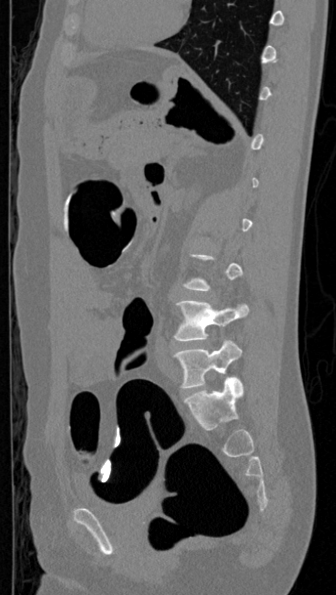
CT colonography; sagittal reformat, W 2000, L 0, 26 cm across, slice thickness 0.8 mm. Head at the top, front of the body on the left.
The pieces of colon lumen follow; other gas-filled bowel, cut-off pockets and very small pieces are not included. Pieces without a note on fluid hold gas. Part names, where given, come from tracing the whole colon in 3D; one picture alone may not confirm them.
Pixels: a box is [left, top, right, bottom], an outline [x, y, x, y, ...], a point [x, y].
The fluid lies against the anterior wall of the bowel, so the patient is prone.
The plane lies 3 cm left of the midline. 5 separate pieces of colon lumen.
1. Transverse colon: [64, 180, 135, 266]; 3.6 cm wide; 5% of it is fluid, tagged (620 HU), up to 6 mm deep, fluid at [64, 197, 71, 231].
2. Sigmoid colon: [70, 392, 99, 451]; 2.3 cm wide.
3. Sigmoid colon: outline [132, 380, 148, 381, 168, 396, 182, 421, 183, 432, 169, 447, 162, 448, 153, 430, 151, 412, 146, 410, 143, 417, 158, 455, 155, 472, 133, 498, 111, 502, 97, 495, 91, 476, 96, 472, 96, 479, 102, 481, 101, 467, 122, 442, 117, 396]; 3.6 cm wide; 5% of it is fluid, contrast-tagged, about 1570 HU, up to 10 mm deep, fluid at [100, 460, 112, 481].
4. Splenic flexure running into the transverse colon: [131, 82, 157, 103]; 1.5 cm wide.
5. Rectum near the sigmoid colon: outline [188, 444, 198, 444, 213, 455, 243, 497, 247, 515, 242, 526, 230, 534, 195, 533, 169, 548, 157, 549, 149, 539, 150, 523, 156, 518, 178, 523, 163, 510, 164, 500, 178, 495, 167, 489, 166, 465, 175, 452]; 5.0 cm wide.